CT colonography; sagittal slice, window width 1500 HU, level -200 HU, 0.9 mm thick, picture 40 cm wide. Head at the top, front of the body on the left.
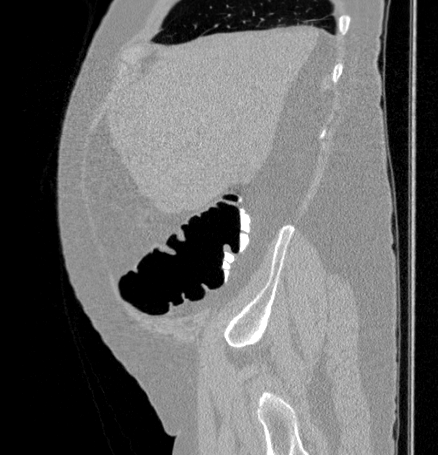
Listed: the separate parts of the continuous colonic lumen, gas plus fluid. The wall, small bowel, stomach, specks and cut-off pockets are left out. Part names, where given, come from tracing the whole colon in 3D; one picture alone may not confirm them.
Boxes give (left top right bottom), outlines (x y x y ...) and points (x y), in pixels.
Position: supine (lying on the back), as the fluid layers on the back side.
The plane lies 12 cm right of the midline. The open lumen of the colon shows in 2 places.
1. Stretch from the ascending colon to the cecum: outline (219 202 242 208 250 219 248 243 241 251 234 252 226 242 221 247 233 256 227 263 227 280 215 288 201 282 203 295 196 300 182 291 182 301 168 301 167 310 160 314 149 314 123 298 121 278 130 271 137 274 140 261 154 249 176 255 175 249 167 244 169 238 175 235 178 241 185 241 182 226 211 207 218 208); 4.5 cm wide; 10% of it is fluid, contrast-tagged, about 1010 HU, up to 13 mm deep, fluid at (237 208 250 251) and (219 252 233 282).
2. Ascending colon: (224 194 241 200); 0.5 cm wide; gas only.